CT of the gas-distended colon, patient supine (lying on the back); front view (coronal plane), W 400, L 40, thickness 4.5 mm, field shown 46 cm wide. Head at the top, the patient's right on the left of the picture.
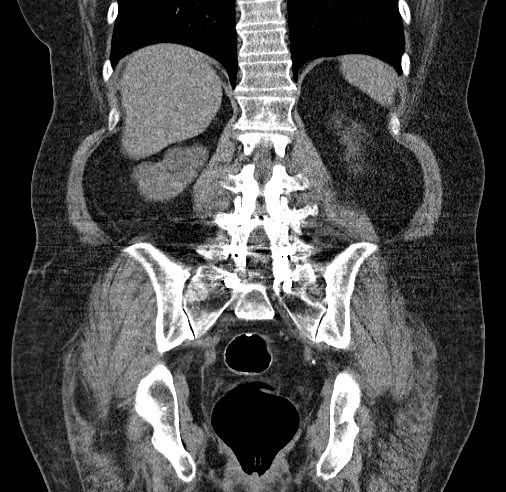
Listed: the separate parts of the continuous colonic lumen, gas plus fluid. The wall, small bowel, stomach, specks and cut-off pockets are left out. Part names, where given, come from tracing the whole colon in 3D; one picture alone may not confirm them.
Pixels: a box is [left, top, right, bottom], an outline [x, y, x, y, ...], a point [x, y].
2 separate pieces of colon lumen.
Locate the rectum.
Across the midline, outline [244, 387, 283, 398, 297, 416, 294, 433, 261, 473, 263, 462, 258, 447, 254, 448, 250, 464, 255, 469, 248, 472, 212, 422, 220, 400], 5.4 cm wide, gas only.
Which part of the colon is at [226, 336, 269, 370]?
Rectosigmoid region, 2.9 cm wide, no fluid.